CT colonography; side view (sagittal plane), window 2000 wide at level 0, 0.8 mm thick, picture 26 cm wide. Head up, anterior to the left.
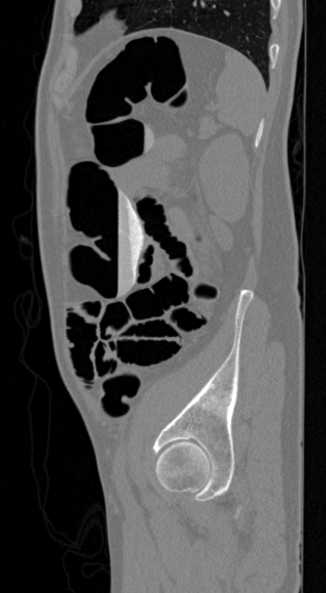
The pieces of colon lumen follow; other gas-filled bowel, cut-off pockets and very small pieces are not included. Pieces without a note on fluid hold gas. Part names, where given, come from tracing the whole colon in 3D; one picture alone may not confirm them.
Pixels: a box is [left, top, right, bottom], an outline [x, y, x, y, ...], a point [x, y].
Position: supine (lying on the back), as the fluid layers on the back side.
The plane lies 9 cm left of the midline. 6 separate pieces of colon lumen.
| Part | Place | Width | Content |
| --- | --- | --- | --- |
| transverse colon | [68, 162, 144, 297] | 4.2 cm | about 30% fluid, tagged (480 HU), up to 23 mm deep, fluid at [116, 189, 144, 296] |
| splenic flexure running into the transverse colon | outline [145, 37, 152, 38, 154, 43, 158, 37, 173, 41, 184, 74, 183, 84, 159, 101, 152, 94, 152, 82, 147, 81, 143, 98, 135, 102, 128, 96, 123, 98, 130, 105, 129, 113, 99, 122, 88, 121, 88, 97, 98, 74, 129, 42] | 3.3 cm | gas |
| transverse colon | [92, 119, 154, 166] | 3.2 cm | 10% of it is fluid, tagged bright, near 220 HU, up to 11 mm deep, fluid at [141, 125, 154, 154] |
| sigmoid colon | [102, 376, 139, 416] | 1.5 cm | gas |
| descending colon running into the splenic flexure | [171, 92, 185, 106] | 0.6 cm | gas |
| junction of the sigmoid and descending colon | [196, 286, 215, 296] | 0.8 cm | gas |